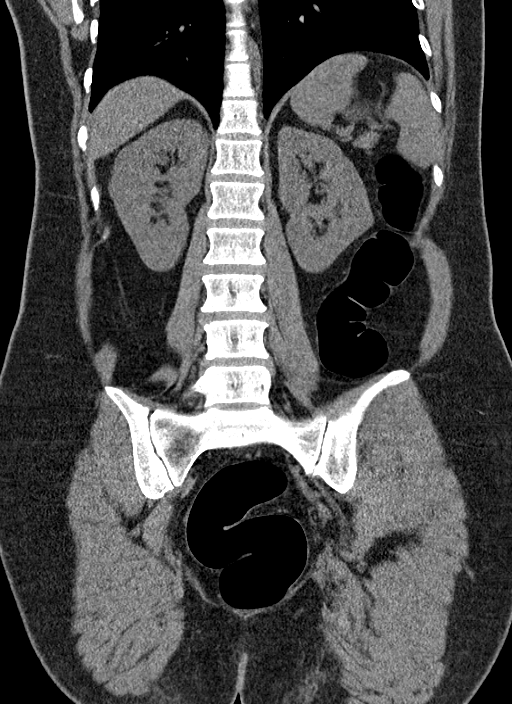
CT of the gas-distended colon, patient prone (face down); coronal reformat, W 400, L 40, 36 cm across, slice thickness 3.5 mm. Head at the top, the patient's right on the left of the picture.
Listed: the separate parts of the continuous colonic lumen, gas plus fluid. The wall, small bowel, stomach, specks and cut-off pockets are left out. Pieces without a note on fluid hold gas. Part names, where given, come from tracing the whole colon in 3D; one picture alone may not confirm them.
Positions are pixels; a box gives two corners and an outline is an SVG path.
The open lumen of the colon shows in 4 places.
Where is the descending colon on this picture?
On the patient's left, x1=319 y1=292 x2=385 y2=374, 2.8 cm wide; on the patient's left, outline M384 232L395 234L403 240L411 262L398 282L392 283L375 277L386 288V294L379 302L364 304L343 289L352 275L358 252L367 241H379L380 234Z, 3.0 cm wide; on the patient's left, x1=379 y1=159 x2=418 y2=228, 2.3 cm wide.
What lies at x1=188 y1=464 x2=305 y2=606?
Rectum near the sigmoid colon, 3.7 cm wide.